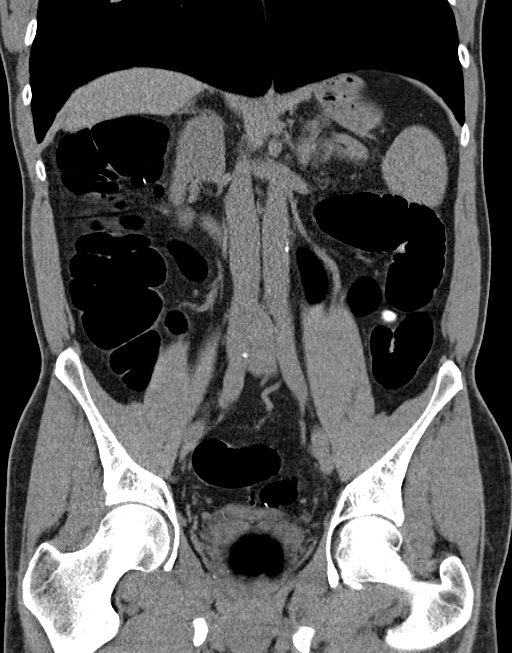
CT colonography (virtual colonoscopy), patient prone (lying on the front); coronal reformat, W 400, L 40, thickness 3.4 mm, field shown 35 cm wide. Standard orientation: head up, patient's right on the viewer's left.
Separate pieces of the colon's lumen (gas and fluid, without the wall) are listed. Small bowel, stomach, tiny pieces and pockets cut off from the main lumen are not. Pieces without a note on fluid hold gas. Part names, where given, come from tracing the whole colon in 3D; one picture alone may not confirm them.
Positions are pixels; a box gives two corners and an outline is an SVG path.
Colon lumen: 9 pieces.
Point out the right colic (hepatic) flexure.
Right colic (hepatic) flexure running into the ascending colon, on the patient's right, outline M125 118L139 121L150 132L153 122L165 129L161 155L139 166L142 184L132 183L129 164H124L125 172H121L110 160H105L101 169L112 177L96 171L95 175L103 178L88 180L92 184H112L113 191L70 187L65 176L79 177L80 174L61 169L58 150L63 140L77 138L80 132L87 131L93 149L100 156L101 147L92 129L98 124Z, 3.1 cm wide; on the patient's right, x1=145 y1=161 x2=161 y2=178, 0.8 cm wide.
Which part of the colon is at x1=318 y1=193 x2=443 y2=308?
Descending colon, 3.6 cm wide.
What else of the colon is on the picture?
Stretch from the ascending colon to the cecum, on the patient's right, x1=71 y1=234 x2=164 y2=347, 4.2 cm wide.
Cecum, on the patient's right, outline M151 331L155 332L157 342L150 371L145 384L140 388H136L134 385L129 384L125 377L139 364L136 363L122 371H117L113 368L112 358L118 350Z, 1.7 cm wide.
Sigmoid colon, near the midline, x1=194 y1=440 x2=275 y2=485, 2.5 cm wide.
Rectum, near the midline, x1=243 y1=542 x2=277 y2=562, 1.1 cm wide.
Sigmoid colon, near the midline, outline M294 477L295 495L292 499L287 501H282L278 499L276 503L273 505L272 503H268L267 501H265V496L262 498L264 489L270 484L272 486L279 483L291 484Z, 1.2 cm wide.
Sigmoid-descending junction, on the patient's left, x1=371 y1=316 x2=431 y2=386, 2.3 cm wide.